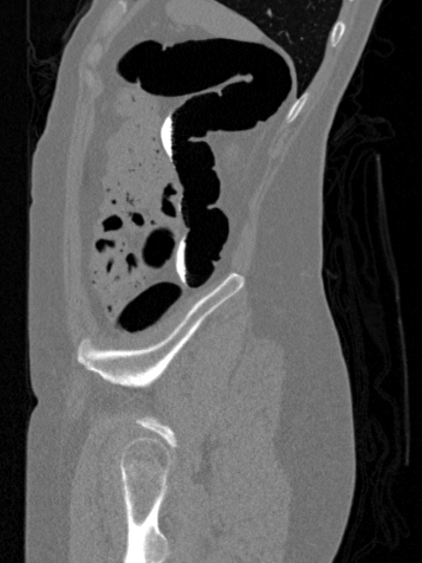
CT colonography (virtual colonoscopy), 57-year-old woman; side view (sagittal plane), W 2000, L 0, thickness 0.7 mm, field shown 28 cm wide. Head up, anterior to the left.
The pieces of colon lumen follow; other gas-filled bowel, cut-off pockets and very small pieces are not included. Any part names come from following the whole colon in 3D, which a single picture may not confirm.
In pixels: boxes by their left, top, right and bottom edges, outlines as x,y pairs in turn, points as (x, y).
The fluid lies against the front wall of the bowel, so the patient is prone (face down).
The plane lies 9 cm left of the midline. Colon lumen: 3 pieces.
Stretch from the descending colon to the transverse colon at outline (212,39,263,45,277,53,287,66,290,88,276,110,252,127,207,129,187,138,210,149,219,184,217,198,205,207,219,209,227,220,219,258,210,260,212,271,191,286,176,270,177,247,191,230,182,212,185,188,160,131,189,99,212,92,221,97,226,86,254,77,237,72,200,90,163,95,144,89,138,76,128,81,119,63,144,41,165,51): 3.4 cm wide, 5% of it is fluid, tagged (1070 HU), up to 10 mm deep, fluid at (l=160, t=115, r=174, b=161) and (l=176, t=238, r=188, b=280). Sigmoid-descending junction at outline (160,283,176,285,180,290,179,295,156,320,144,328,131,331,124,328,119,322,119,318,127,305,151,286): 2.0 cm wide, no fluid. Sigmoid colon at (l=143, t=229, r=173, b=266): 1.7 cm wide, gas-filled, no fluid.